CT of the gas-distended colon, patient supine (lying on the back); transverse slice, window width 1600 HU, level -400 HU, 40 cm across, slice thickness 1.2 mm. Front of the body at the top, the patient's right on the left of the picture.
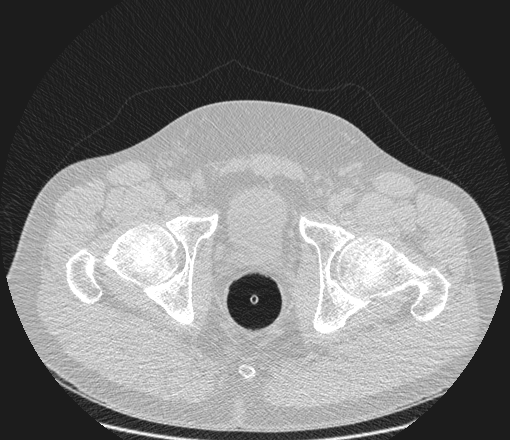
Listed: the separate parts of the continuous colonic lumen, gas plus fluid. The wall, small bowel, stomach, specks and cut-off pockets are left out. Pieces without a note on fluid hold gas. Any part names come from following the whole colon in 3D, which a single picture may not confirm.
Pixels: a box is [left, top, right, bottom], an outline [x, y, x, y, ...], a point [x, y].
The slice lies about 16 cm below the top of the iliac crests. One piece of colon lumen.
1. Rectum, near the midline: [227, 274, 280, 329]; 4.0 cm wide.